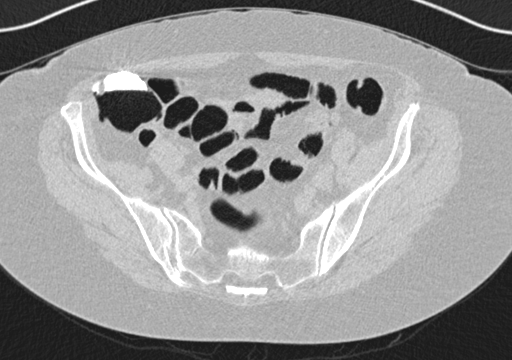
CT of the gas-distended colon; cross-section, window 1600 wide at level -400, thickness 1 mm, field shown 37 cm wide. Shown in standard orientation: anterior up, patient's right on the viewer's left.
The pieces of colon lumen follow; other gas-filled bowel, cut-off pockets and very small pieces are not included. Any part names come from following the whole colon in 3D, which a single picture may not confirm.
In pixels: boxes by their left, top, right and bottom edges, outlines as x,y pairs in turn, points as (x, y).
Patient prone: fluid settles along the front wall.
The slice lies about 7 cm below the top of the iliac crests. 3 separate pieces of colon lumen.
| Part | Side | Place | Width | Content |
| --- | --- | --- | --- | --- |
| cecum | on the patient's right | outline (121,71,136,75,145,84,145,92,151,93,160,105,159,117,156,114,140,122,130,131,116,127,107,116,100,119,101,110,97,97,102,96,104,92,93,90,94,84,98,83,102,87,107,76) | 3.4 cm | fluid fills about 30%, contrast-tagged, about 2050 HU, up to 17 mm deep, fluid at (l=93, t=71, r=146, b=93) |
| sigmoid colon | near the midline | outline (217,202,227,204,243,217,252,219,251,224,247,227,241,228,237,225,234,226,220,220,212,211,213,204) | 1.2 cm | gas only |
| sigmoid colon | on the patient's left | (l=347, t=78, r=381, b=114) | 1.7 cm | gas only |